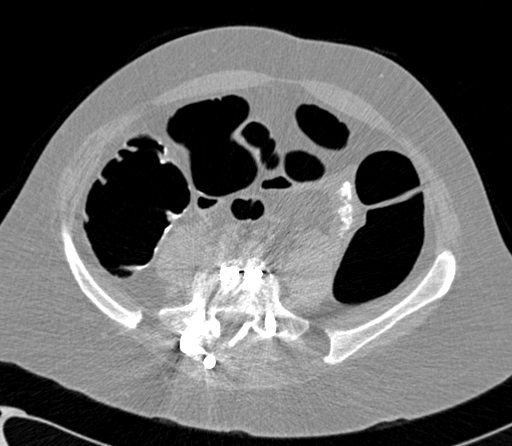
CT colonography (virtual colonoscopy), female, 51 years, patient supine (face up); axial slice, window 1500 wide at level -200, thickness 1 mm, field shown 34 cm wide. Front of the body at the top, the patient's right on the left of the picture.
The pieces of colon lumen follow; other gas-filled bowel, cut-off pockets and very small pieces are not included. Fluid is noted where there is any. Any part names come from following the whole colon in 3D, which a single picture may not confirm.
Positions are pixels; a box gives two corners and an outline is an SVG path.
Height: about 1 cm below the top of the iliac crests. Colon lumen: 7 pieces.
1. Colonic loop, on the patient's right: outline M144 137L162 146V151L154 150L158 161L179 170L189 200L180 212L164 210L169 223L150 258L143 264H120L117 269L130 273L120 276L102 265L93 249L84 227L89 221L86 204L94 183L98 180L102 186L106 184L102 172L107 164L124 158L120 150L136 152L139 148L128 142Z; 5.1 cm wide; gas, with bright residue at its wall.
2. Colonic loop, near the midline: outline M231 95L244 100L248 110L229 139L249 153L256 171L246 186L212 195L196 187L191 152L169 134L168 123L187 105L221 101Z; 3.7 cm wide.
3. Colonic loop, near the midline: outline M252 122L263 126L268 132V138L274 142L271 154L277 158V163L273 167H267V163L262 159L261 148L249 142L242 133L245 127Z; 1.4 cm wide.
4. Colonic loop, on the patient's left: x1=285 y1=151 x2=323 y2=181; 1.9 cm wide.
5. Colonic loop, on the patient's left: x1=296 y1=105 x2=348 y2=148; 2.1 cm wide.
6. Colonic loop, on the patient's left: outline M420 193L423 237L408 273L381 295L361 302L338 300L333 292L334 280L349 244L366 224L367 212L404 202Z; 4.4 cm wide.
7. Colonic loop, on the patient's left: x1=356 y1=151 x2=418 y2=204; 3.2 cm wide.